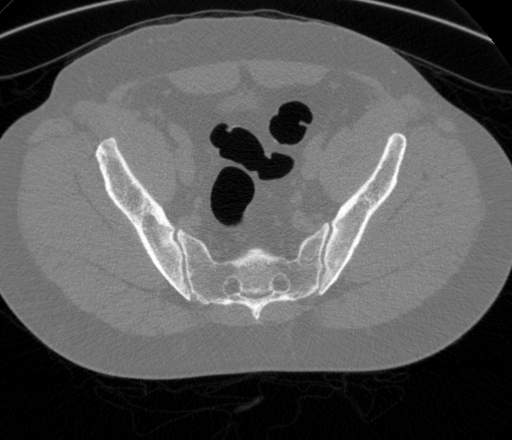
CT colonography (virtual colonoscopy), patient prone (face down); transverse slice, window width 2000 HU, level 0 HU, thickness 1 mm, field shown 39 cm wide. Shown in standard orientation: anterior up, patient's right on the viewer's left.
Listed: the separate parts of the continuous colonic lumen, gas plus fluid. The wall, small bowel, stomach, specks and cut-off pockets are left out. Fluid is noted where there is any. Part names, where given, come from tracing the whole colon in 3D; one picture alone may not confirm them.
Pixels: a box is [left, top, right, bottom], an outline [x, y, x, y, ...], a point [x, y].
Height: about 9 cm below the top of the iliac crests. The open lumen of the colon shows in 3 places.
1. Loop of colon, near the midline: outline [220, 125, 225, 125, 224, 130, 229, 134, 237, 128, 248, 132, 258, 142, 265, 158, 270, 160, 272, 154, 289, 157, 292, 162, 291, 167, 279, 177, 261, 178, 256, 169, 249, 169, 241, 161, 223, 156, 221, 149, 211, 139, 212, 133]; 2.3 cm wide.
2. Loop of colon, near the midline: [211, 167, 253, 224]; 2.9 cm wide.
3. Loop of colon, on the patient's left: [270, 102, 311, 143]; 2.0 cm wide.
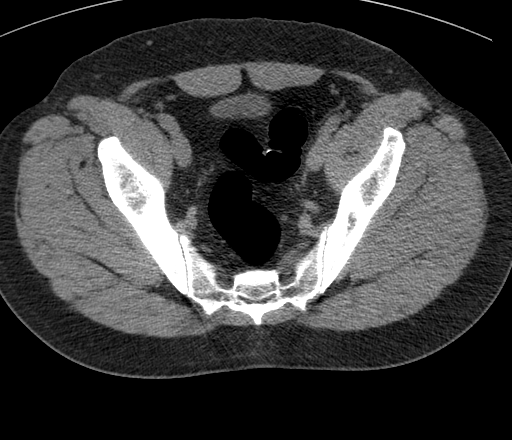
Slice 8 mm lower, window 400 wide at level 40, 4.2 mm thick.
The open lumen of the colon shows in 2 places.
1. Loop of colon, near the midline: outline [228, 174, 236, 174, 248, 183, 249, 203, 267, 213, 275, 225, 273, 244, 261, 258, 252, 259, 244, 254, 228, 236, 223, 235, 226, 233, 219, 230, 211, 217, 209, 207, 212, 195, 220, 180]; 3.4 cm wide.
2. Loop of colon, near the midline: outline [284, 111, 293, 112, 305, 123, 303, 141, 293, 145, 298, 150, 297, 166, 283, 178, 259, 178, 229, 155, 224, 146, 226, 136, 232, 131, 247, 134, 260, 147, 259, 154, 264, 159, 269, 153, 285, 155, 287, 151, 284, 148, 271, 144, 277, 143, 278, 139, 270, 134, 273, 121]; 2.3 cm wide.
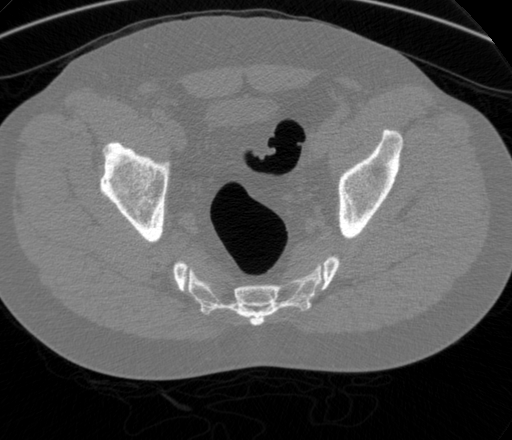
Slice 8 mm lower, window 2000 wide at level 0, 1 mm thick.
2 separate pieces of colon lumen.
1. Loop of colon, near the midline: outline [232, 183, 274, 213, 284, 226, 284, 245, 277, 258, 262, 272, 249, 273, 242, 269, 212, 220, 211, 207, 217, 194]; 4.5 cm wide.
2. Loop of colon, near the midline: outline [285, 121, 298, 125, 304, 136, 302, 141, 299, 140, 295, 143, 300, 149, 294, 165, 281, 173, 254, 169, 248, 164, 247, 155, 250, 154, 260, 162, 263, 162, 266, 156, 274, 155, 277, 150, 275, 146, 269, 145, 270, 138, 275, 137, 278, 125]; 1.8 cm wide.